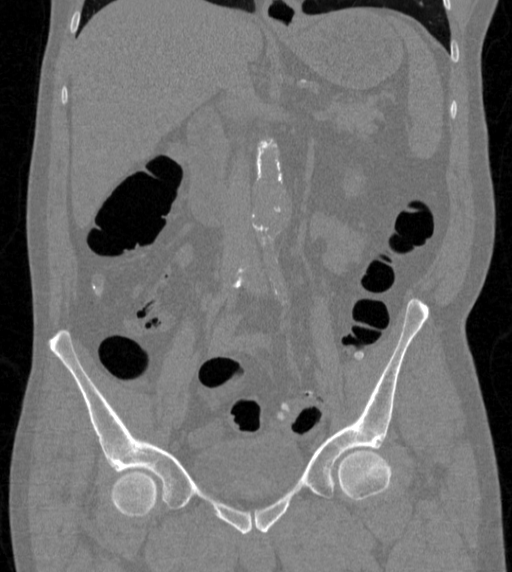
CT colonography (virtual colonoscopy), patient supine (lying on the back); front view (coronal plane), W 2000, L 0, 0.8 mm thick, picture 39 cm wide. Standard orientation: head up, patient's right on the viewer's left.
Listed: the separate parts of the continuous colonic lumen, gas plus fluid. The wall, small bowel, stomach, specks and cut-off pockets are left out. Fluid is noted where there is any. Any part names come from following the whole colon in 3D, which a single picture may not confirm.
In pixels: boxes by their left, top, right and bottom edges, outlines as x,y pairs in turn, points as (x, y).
9 separate pieces of colon lumen.
Ascending colon, on the patient's right, at outline (161,156,173,161,181,171,169,209,160,215,164,219,162,227,150,243,136,242,132,248,123,248,117,254,96,252,90,247,88,237,92,230,102,229,96,217,104,203,128,177,146,174,147,165): 4.2 cm wide, a trace of fluid. Cecum, on the patient's right, at (l=99, t=337, r=146, b=378): 2.9 cm wide. Sigmoid colon, on the patient's right, at (l=199, t=358, r=238, b=386): 1.9 cm wide. Sigmoid colon, near the midline, at (l=231, t=401, r=258, b=430): 1.8 cm wide. Sigmoid colon, on the patient's left, at outline (313,408,318,412,318,414,312,426,302,432,294,430,293,425,297,421,300,414,304,410,311,410): 1.3 cm wide. Sigmoid-descending junction, on the patient's left, at outline (353,327,374,330,375,332,379,333,379,335,376,339,367,343,363,341,357,344,344,343,343,338,346,338,349,335,352,338,357,338,353,331): 1.0 cm wide. Sigmoid-descending junction, on the patient's left, at (l=353, t=300, r=388, b=327): 1.8 cm wide. Sigmoid-descending junction, on the patient's left, at (l=362, t=261, r=393, b=291): 1.9 cm wide. Descending colon, on the patient's left, at outline (412,202,423,204,430,213,432,231,429,236,424,238,423,243,418,245,413,244,411,248,399,251,392,247,390,239,394,235,399,235,395,226,397,218,402,212,413,214,422,210,421,208,411,206): 2.2 cm wide.